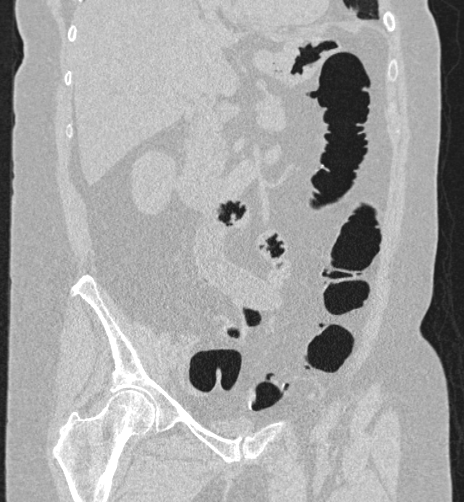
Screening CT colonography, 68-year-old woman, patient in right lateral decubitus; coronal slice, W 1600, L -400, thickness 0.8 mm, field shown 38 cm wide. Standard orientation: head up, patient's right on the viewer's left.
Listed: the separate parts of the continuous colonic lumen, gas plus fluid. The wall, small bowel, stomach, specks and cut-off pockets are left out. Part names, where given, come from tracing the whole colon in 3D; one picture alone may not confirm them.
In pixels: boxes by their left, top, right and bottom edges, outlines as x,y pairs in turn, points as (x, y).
Colon lumen: 7 pieces.
1. Sigmoid colon, near the midline: (l=190, t=349, r=240, b=390); 2.1 cm wide; filled with gas.
2. Sigmoid colon, near the midline: outline (261,383,272,384,275,386,279,391,279,394,281,395,271,405,261,407,260,409,255,410,252,406,256,403,256,389,257,386); 1.8 cm wide; filled with gas.
3. Sigmoid colon, on the patient's left: (l=308, t=325, r=353, b=372); 3.0 cm wide; filled with gas.
4. Left colic (splenic) flexure running into the transverse colon, on the patient's left: outline (338,53,354,55,369,81,368,86,360,89,367,92,369,101,365,121,354,124,362,127,356,133,364,134,366,143,362,147,366,152,352,170,355,176,347,190,336,200,316,206,314,194,321,192,312,178,321,169,330,171,321,159,329,143,325,134,331,132,324,120,328,108,310,94,320,86,326,60); 3.5 cm wide; gas-filled, no fluid.
5. Sigmoid-descending junction, on the patient's left: (l=323, t=271, r=351, b=277); 0.5 cm wide; gas only.
6. Sigmoid-descending junction, on the patient's left: (l=324, t=281, r=368, b=314); 2.4 cm wide; no fluid.
7. Descending colon, on the patient's left: (l=331, t=205, r=380, b=270); 3.2 cm wide; gas-filled, no fluid.